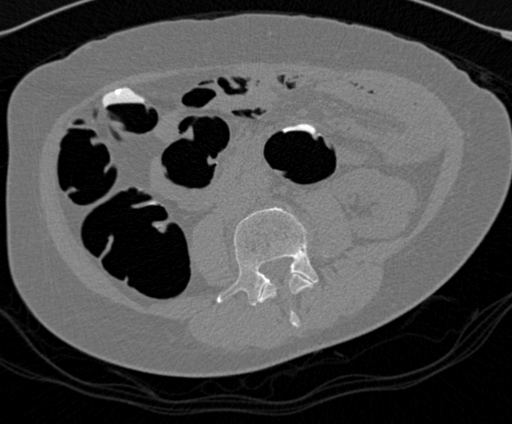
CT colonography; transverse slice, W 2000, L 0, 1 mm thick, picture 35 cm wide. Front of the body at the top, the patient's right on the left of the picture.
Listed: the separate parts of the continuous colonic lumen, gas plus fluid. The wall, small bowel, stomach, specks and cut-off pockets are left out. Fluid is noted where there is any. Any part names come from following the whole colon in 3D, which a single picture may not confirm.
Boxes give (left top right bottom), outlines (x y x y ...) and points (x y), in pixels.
Patient prone (lying on the front): fluid settles along the front wall.
Height: about 3 cm above the iliac crests. Colon lumen: 5 pieces.
1. Colon, on the patient's right: (58 129 115 204); 3.0 cm wide.
2. Colon, on the patient's right: outline (129 189 150 197 131 203 132 209 164 209 166 217 150 223 159 233 175 224 183 234 189 277 184 288 173 296 147 295 129 285 127 275 118 278 104 267 102 260 114 241 112 233 106 237 98 256 84 244 82 227 87 216); 4.3 cm wide.
3. Colon, on the patient's right: outline (123 87 132 90 144 99 146 113 151 109 155 111 157 119 149 130 136 132 126 129 121 119 105 105 105 95 110 91); 2.0 cm wide; fluid fills about 35%, tagged (700 HU), up to 14 mm deep, fluid at (105 87 145 107).
4. Colon, on the patient's right: outline (188 117 192 117 194 121 203 117 217 117 225 123 228 130 225 146 214 157 208 154 205 158 209 166 215 165 209 182 200 187 189 187 173 181 167 176 168 171 162 161 164 151 173 143 181 139 194 140 192 124 180 132 180 123); 2.8 cm wide.
5. Colon, near the midline: (264 124 335 183); 3.4 cm wide; 10% of it is fluid, tagged (840 HU), up to 9 mm deep, fluid at (281 124 320 136).